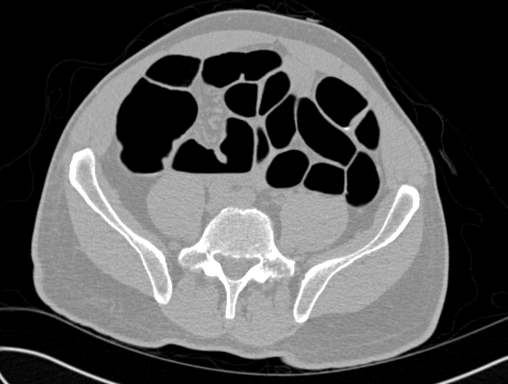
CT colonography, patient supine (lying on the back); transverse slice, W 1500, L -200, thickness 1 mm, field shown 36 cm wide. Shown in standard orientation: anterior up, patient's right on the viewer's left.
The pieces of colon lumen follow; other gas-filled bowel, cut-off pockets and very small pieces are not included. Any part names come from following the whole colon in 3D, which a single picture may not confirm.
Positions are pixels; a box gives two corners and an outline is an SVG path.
The slice lies about 3 cm below the top of the iliac crests. 4 separate pieces of colon lumen.
| Part | Side | Place | Width | Content |
| --- | --- | --- | --- | --- |
| cecum | on the patient's right | x1=117 y1=78 x2=196 y2=172 | 4.4 cm | no fluid |
| sigmoid colon | near the midline | x1=257 y1=130 x2=267 y2=159 | 0.7 cm | gas only |
| junction of the sigmoid and descending colon | on the patient's left | outline M328 77L338 79L353 88L366 101L364 107L345 126L331 118L320 106L316 98L318 85Z | 2.5 cm | no fluid |
| junction of the sigmoid and descending colon | on the patient's left | x1=355 y1=111 x2=378 y2=148 | 1.5 cm | filled with gas |